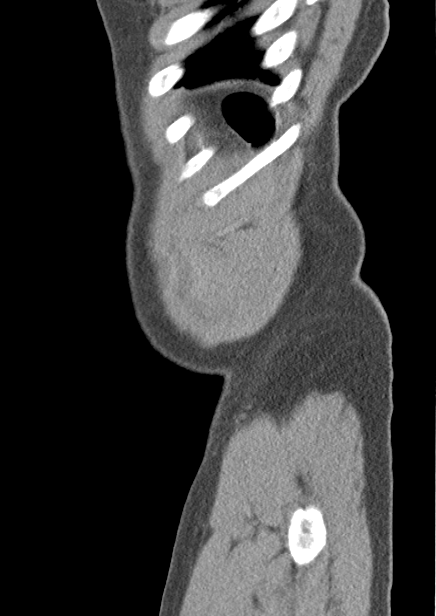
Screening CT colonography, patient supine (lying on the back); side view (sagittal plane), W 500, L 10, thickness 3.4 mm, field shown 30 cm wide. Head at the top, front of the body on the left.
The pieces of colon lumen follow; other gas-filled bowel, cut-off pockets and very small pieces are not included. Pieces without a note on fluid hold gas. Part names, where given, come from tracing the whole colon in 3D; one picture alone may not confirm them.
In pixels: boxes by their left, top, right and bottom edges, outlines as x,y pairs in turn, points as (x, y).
The plane lies 14 cm left of the midline. Colon lumen: one piece.
1. Descending colon: (l=225, t=95, r=267, b=140); 2.2 cm wide.